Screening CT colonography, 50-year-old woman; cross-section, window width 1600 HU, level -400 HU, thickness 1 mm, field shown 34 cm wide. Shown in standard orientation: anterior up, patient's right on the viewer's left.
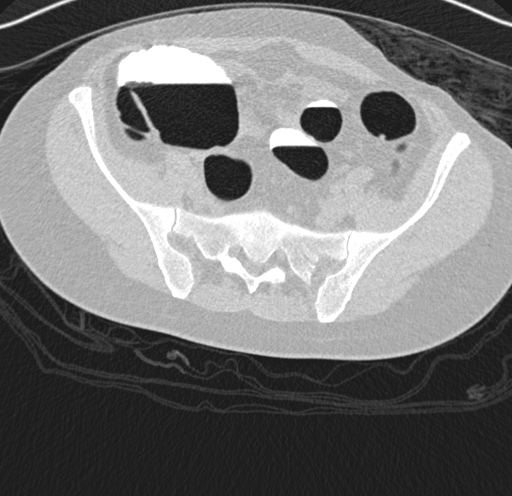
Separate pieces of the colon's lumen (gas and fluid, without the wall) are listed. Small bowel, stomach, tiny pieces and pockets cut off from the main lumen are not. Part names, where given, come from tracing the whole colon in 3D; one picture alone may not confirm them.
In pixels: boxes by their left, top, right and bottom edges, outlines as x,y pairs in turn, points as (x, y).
Position: prone (face down), as the fluid layers on the anterior side.
Height: about 5 cm below the top of the iliac crests. 6 separate pieces of colon lumen.
1. Stretch from the ascending colon to the cecum, on the patient's right: outline (125,58,126,87,129,88,128,93,136,108,140,112,145,126,148,129,147,131,137,129,124,122,121,118,122,114,117,104,118,94,121,90,121,86,119,84,119,64); 1.2 cm wide; 25% of it is fluid, tagged bright, near 620 HU, up to 20 mm deep, fluid at (l=119, t=58, r=126, b=87).
2. Cecum, on the patient's right: (l=133, t=50, r=237, b=148); 5.8 cm wide; about 30% fluid, tagged bright, near 620 HU, up to 25 mm deep, fluid at (l=147, t=50, r=230, b=86).
3. Sigmoid colon, near the midline: (l=204, t=155, r=250, b=199); 2.6 cm wide; gas only.
4. Sigmoid colon, on the patient's left: (l=271, t=129, r=327, b=178); 2.3 cm wide; about 35% fluid, tagged bright, near 910 HU, up to 13 mm deep, fluid at (l=271, t=129, r=313, b=148).
5. Sigmoid colon, on the patient's left: (l=301, t=102, r=341, b=141); 2.4 cm wide; about 10% fluid, contrast-tagged, about 910 HU, up to 5 mm deep, fluid at (l=307, t=102, r=335, b=108).
6. Sigmoid colon, on the patient's left: (l=361, t=92, r=414, b=139); 2.8 cm wide; no fluid.
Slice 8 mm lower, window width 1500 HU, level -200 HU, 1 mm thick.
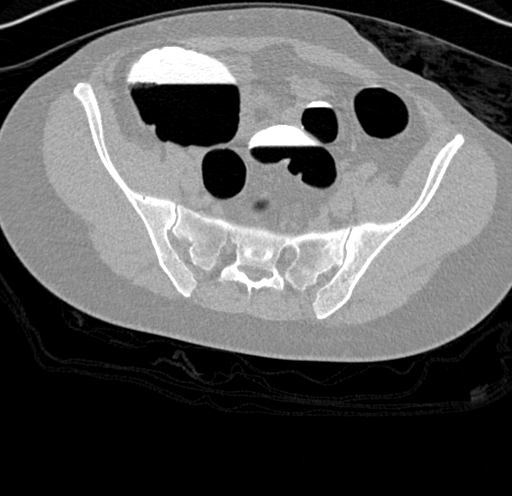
The open lumen of the colon shows in 5 places.
1. Cecum, on the patient's right: (l=131, t=51, r=239, b=145); 6.0 cm wide; fluid fills about 35%, tagged (600 HU), up to 24 mm deep, fluid at (l=141, t=51, r=235, b=86).
2. Sigmoid colon, near the midline: (l=202, t=149, r=245, b=197); 2.8 cm wide; gas only.
3. Sigmoid colon, on the patient's left: outline (280,125,300,127,316,147,324,149,330,155,335,171,330,184,317,186,305,182,301,171,294,174,289,170,289,156,263,162,252,154,249,142,253,135); 2.2 cm wide; 40% of it is fluid, tagged (890 HU), up to 16 mm deep, fluid at (l=249, t=125, r=315, b=148).
4. Sigmoid colon, on the patient's left: (l=302, t=102, r=337, b=142); 2.1 cm wide; fluid fills about 10%, contrast-tagged, about 960 HU, up to 5 mm deep, fluid at (l=307, t=102, r=330, b=108).
5. Sigmoid colon, on the patient's left: (l=355, t=88, r=407, b=137); 3.1 cm wide; no fluid.
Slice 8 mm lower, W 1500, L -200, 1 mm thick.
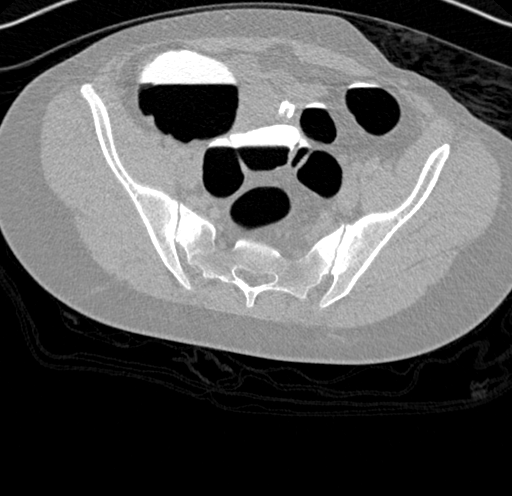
7 separate pieces of colon lumen.
1. Cecum, on the patient's right: (l=139, t=52, r=237, b=142); 5.6 cm wide; fluid fills about 35%, tagged (600 HU), up to 23 mm deep, fluid at (l=148, t=52, r=235, b=86).
2. Sigmoid colon, near the midline: outline (278,125,290,127,290,147,283,164,268,169,252,169,235,148,235,157,243,176,237,189,228,195,217,196,206,188,204,158,207,150,214,148,216,140,229,134); 2.8 cm wide; about 35% fluid, contrast-tagged, about 860 HU, up to 17 mm deep, fluid at (l=213, t=125, r=290, b=149).
3. Sigmoid colon near the rectum, near the midline: (l=231, t=188, r=288, b=227); 2.4 cm wide; filled with gas.
4. Sigmoid colon, on the patient's left: (l=292, t=133, r=307, b=165); 0.7 cm wide; 45% of it is fluid, contrast-tagged, about 570 HU, up to 11 mm deep, fluid at (l=298, t=134, r=307, b=149).
5. Sigmoid colon, on the patient's left: (l=297, t=151, r=341, b=196); 2.5 cm wide; no fluid.
6. Sigmoid colon, on the patient's left: (l=300, t=104, r=335, b=142); 1.9 cm wide; about 10% fluid, tagged bright, near 710 HU, up to 5 mm deep, fluid at (l=302, t=104, r=324, b=110).
7. Sigmoid colon, on the patient's left: (l=346, t=83, r=399, b=134); 2.8 cm wide; about 5% fluid, contrast-tagged, about 660 HU, up to 5 mm deep, fluid at (l=350, t=83, r=374, b=89).